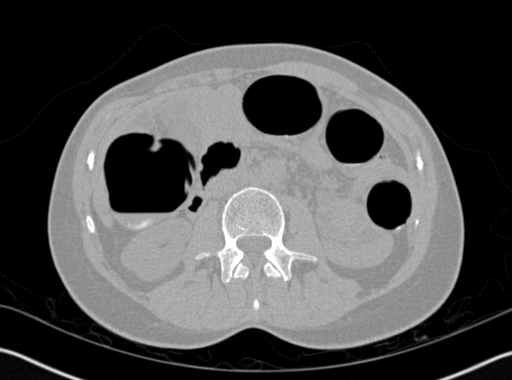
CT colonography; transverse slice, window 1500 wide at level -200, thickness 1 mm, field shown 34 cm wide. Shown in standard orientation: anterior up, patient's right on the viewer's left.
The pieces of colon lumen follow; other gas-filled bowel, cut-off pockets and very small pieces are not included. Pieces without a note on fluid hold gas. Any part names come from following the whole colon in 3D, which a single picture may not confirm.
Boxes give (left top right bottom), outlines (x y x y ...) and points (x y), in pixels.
The fluid lies against the posterior wall of the bowel, so the patient is supine.
Height: about 6 cm above the iliac crests. The open lumen of the colon shows in 4 places.
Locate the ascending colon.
On the patient's right, (104 134 193 231), 4.8 cm wide, about 15% fluid, not tagged, about 40 HU, up to 14 mm deep, fluid at (113 211 172 231).
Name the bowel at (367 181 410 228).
Descending colon, 2.9 cm wide.
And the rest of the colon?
Transverse colon, near the midline, (243 76 320 134), 3.9 cm wide.
Transverse colon, on the patient's left, (326 109 382 162), 3.5 cm wide.